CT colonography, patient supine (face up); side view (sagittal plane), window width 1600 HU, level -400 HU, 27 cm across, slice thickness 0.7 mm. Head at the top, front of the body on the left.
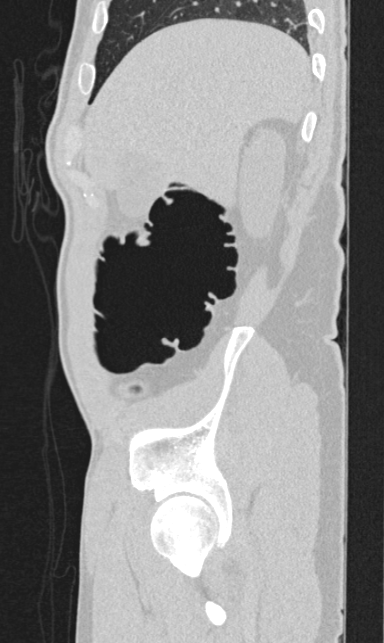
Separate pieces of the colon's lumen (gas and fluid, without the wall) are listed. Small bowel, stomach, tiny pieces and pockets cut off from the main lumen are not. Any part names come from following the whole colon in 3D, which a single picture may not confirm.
Pixels: a box is [left, top, right, bottom], an outline [x, y, x, y, ...], a point [x, y].
The plane lies 9 cm right of the midline. The open lumen of the colon shows in one place.
1. Stretch from the ascending colon to the cecum: [94, 190, 236, 372]; 6.6 cm wide; gas-filled, no fluid.